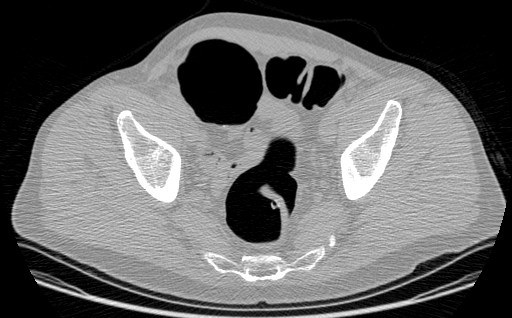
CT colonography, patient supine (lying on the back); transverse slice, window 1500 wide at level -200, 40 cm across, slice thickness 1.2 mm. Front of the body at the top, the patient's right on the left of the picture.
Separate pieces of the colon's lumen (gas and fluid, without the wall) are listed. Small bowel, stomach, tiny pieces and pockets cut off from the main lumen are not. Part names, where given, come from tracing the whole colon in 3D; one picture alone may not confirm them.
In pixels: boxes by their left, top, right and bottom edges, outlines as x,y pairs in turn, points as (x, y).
The slice lies about 11 cm below the top of the iliac crests. Colon lumen: 4 pieces.
Cecum, on the patient's right, at (l=178, t=39, r=262, b=123): 6.0 cm wide, gas only. Rectum near the sigmoid colon, near the midline, at outline (277,140,291,143,294,149,294,163,287,172,296,184,293,206,290,212,284,198,268,183,262,184,256,191,271,200,272,210,278,209,279,234,270,240,248,241,236,234,227,222,227,196,236,179,259,165,270,144): 3.5 cm wide, filled with gas. Sigmoid colon, near the midline, at (l=266, t=57, r=306, b=102): 2.5 cm wide, filled with gas. Sigmoid colon, on the patient's left, at outline (317,66,332,68,340,80,343,76,344,79,325,104,321,106,317,103,313,103,311,108,308,109,303,105,303,100,310,89,314,70): 2.1 cm wide, gas-filled, no fluid.